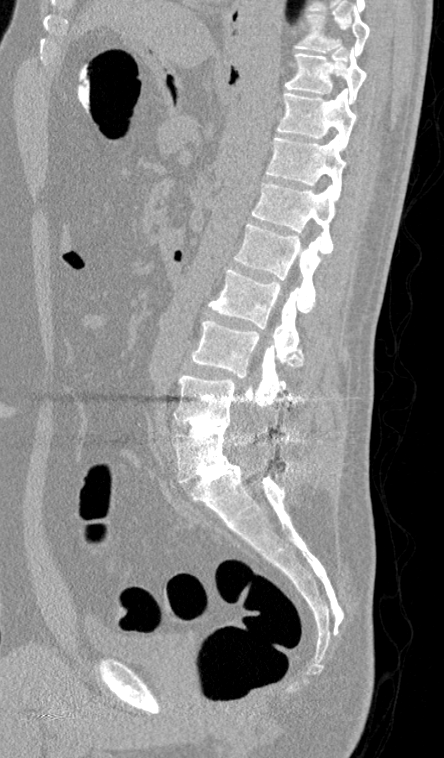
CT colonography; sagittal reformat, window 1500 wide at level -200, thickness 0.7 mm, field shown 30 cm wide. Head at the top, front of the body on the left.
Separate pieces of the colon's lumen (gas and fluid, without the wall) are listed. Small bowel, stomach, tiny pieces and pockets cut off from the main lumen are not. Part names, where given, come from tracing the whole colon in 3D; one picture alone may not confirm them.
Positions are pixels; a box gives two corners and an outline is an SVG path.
The fluid lies against the front wall of the bowel, so the patient is prone (face down).
The plane lies in the midline. Colon lumen: 6 pieces.
1. Transverse colon: x1=78 y1=50 x2=140 y2=138; 4.0 cm wide; about 10% fluid, tagged (560 HU), up to 9 mm deep, fluid at x1=78 y1=63 x2=90 y2=111.
2. Sigmoid colon: x1=80 y1=465 x2=110 y2=519; 1.9 cm wide; gas-filled, no fluid.
3. Sigmoid colon: x1=87 y1=525 x2=104 y2=540; 0.9 cm wide; no fluid.
4. Sigmoid colon: x1=120 y1=588 x2=159 y2=631; 2.1 cm wide; gas-filled, no fluid.
5. Sigmoid colon: x1=167 y1=574 x2=206 y2=619; 2.4 cm wide; no fluid.
6. Rectum near the sigmoid colon: outline M226 560L244 564L253 575L274 585L295 608L300 634L291 648L271 644L287 659V668L278 680L250 688L239 698L212 699L204 693L199 668L203 644L221 628L235 627L247 632L243 619L261 614L259 609L244 605L250 581L233 602L221 595L216 574Z; 4.4 cm wide; no fluid.